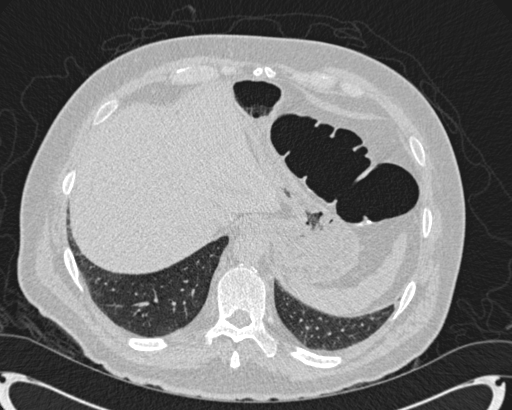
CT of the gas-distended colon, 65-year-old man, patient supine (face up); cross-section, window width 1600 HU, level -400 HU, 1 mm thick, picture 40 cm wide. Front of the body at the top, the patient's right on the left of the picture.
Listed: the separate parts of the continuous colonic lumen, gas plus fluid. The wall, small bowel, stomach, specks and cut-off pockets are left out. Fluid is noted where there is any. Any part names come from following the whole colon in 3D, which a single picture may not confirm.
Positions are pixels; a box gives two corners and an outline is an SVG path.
Height: about 19 cm above the iliac crests. One piece of colon lumen.
1. Splenic flexure running into the transverse colon, on the patient's left: outline M285 115L313 119L316 128L321 124L332 127L328 135L331 139L338 129L354 133L361 142L351 150L364 147L363 156L369 164L353 181H360L378 165L398 166L417 186L413 206L379 220L365 214L359 221L343 219L337 213L338 200L335 197L327 201L318 195L306 183V174L299 177L287 165L285 159L291 151L280 154L274 146L272 125Z; 4.0 cm wide; gas-filled; some tagged residue lies along the wall.
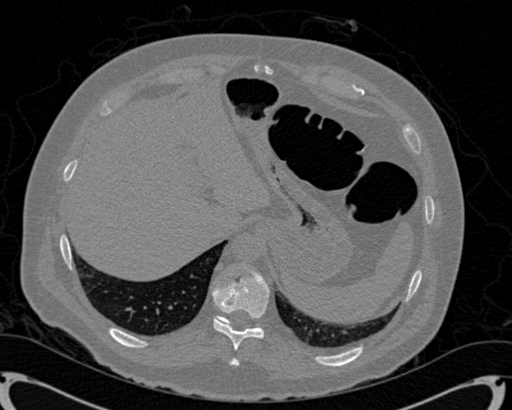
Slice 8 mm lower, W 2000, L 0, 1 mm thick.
2 separate pieces of colon lumen.
1. Splenic flexure running into the transverse colon, on the patient's left: x1=269 y1=105 x2=363 y2=189; 4.1 cm wide.
2. Splenic flexure, on the patient's left: x1=346 y1=162 x2=416 y2=222; 3.8 cm wide.
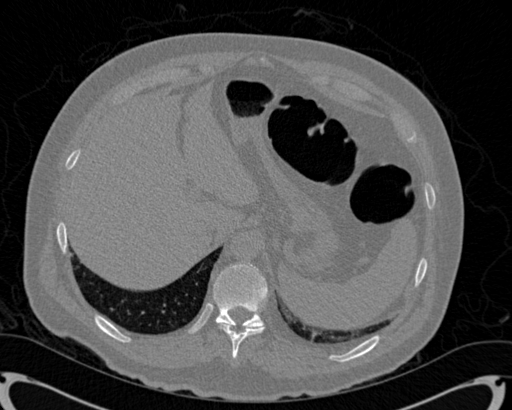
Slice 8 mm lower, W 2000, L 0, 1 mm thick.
Colon lumen: 2 pieces.
1. Splenic flexure running into the transverse colon, on the patient's left: outline M288 96L312 100L325 115L321 122L306 129L308 137L318 130L322 135L326 123L332 119L346 132L343 143L353 142V167L343 181L332 183L329 179L307 177L275 149L268 122L273 111L291 106L280 103Z; 3.6 cm wide.
2. Descending colon near the splenic flexure, on the patient's left: x1=350 y1=165 x2=413 y2=222; 4.0 cm wide.